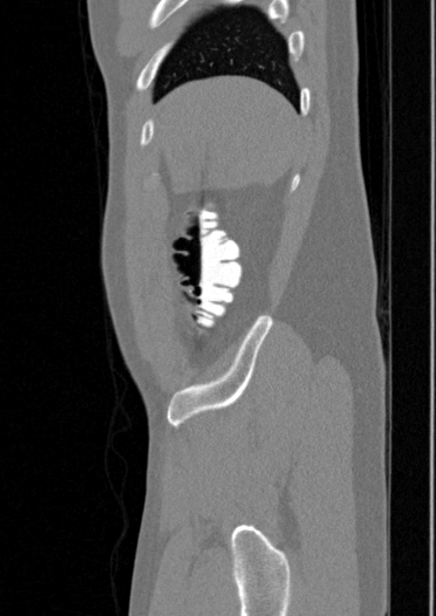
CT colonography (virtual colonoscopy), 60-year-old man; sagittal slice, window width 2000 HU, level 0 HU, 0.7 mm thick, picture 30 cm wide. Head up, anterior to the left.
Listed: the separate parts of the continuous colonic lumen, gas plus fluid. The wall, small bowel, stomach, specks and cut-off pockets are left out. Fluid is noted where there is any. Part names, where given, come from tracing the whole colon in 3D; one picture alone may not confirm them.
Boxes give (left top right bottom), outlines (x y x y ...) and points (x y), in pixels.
The fluid lies against the posterior wall of the bowel, so the patient is supine.
The plane lies 11 cm right of the midline. Colon lumen: 2 pieces.
1. Ascending colon: (174 226 241 305); 3.2 cm wide; 75% of it is fluid, tagged (1020 HU), up to 31 mm deep, fluid at (197 230 241 305).
2. Ascending colon: (200 215 215 225); 0.3 cm wide; fluid-filled, almost no gas, contrast-tagged, about 1060 HU.